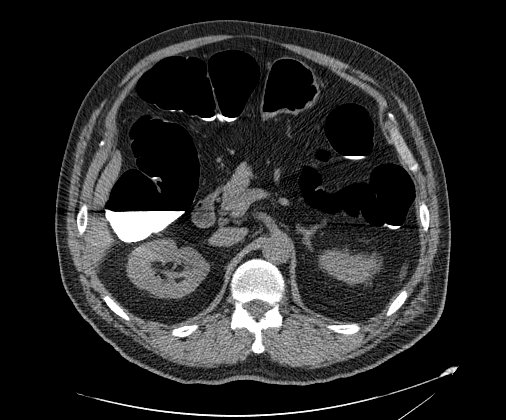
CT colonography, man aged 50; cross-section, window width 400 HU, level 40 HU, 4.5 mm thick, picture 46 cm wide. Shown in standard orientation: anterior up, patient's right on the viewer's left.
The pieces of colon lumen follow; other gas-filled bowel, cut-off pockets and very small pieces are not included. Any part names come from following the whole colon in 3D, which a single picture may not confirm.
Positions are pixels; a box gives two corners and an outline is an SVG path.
The fluid lies against the back wall of the bowel, so the patient is supine.
The slice lies about 16 cm above the iliac crests. Colon lumen: 5 pieces.
1. Transverse colon running into the right colic (hepatic) flexure, on the patient's right: outline M142 120L176 125L187 133L195 150L197 182L183 213L142 239L124 241L107 217L118 181L134 170L149 180L158 194L163 192L159 184L162 177L149 174L137 162L143 155L135 154L132 131Z; 4.7 cm wide; about 25% fluid, contrast-tagged, about 1060 HU, up to 30 mm deep, fluid at x1=107 y1=209 x2=183 y2=241.
2. Transverse colon, on the patient's right: x1=138 y1=58 x2=215 y2=120; 4.5 cm wide; under 5% fluid, tagged (820 HU), up to 6 mm deep, fluid at x1=207 y1=115 x2=215 y2=120.
3. Transverse colon, near the midline: x1=210 y1=52 x2=257 y2=121; 4.1 cm wide; under 5% fluid, tagged (880 HU), up to 6 mm deep, fluid at x1=222 y1=115 x2=234 y2=121.
4. Left colic (splenic) flexure running into the transverse colon, on the patient's left: outline M383 166L402 169L413 189V197L404 217L397 224L388 222L379 209L382 223L367 219L359 206L354 212L342 203L333 202L330 206L321 204L309 196L302 186L305 177L310 174L316 176L318 183L312 191H320L330 201L356 186H364L371 193L377 208L380 191L373 185L372 175Z; 3.1 cm wide; gas, with bright residue at its wall.
5. Transverse colon, on the patient's left: x1=326 y1=105 x2=372 y2=159; 4.0 cm wide; fluid fills about 5%, tagged bright, near 510 HU, up to 5 mm deep, fluid at x1=346 y1=155 x2=363 y2=159.